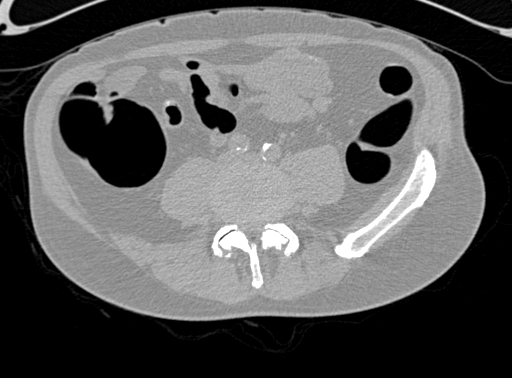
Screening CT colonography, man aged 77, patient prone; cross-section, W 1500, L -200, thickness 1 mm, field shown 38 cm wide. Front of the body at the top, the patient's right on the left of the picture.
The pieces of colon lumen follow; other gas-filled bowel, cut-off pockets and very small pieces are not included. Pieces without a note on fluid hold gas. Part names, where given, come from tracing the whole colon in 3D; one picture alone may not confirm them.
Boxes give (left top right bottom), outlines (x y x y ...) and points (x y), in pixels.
Level: about 1 cm below the top of the iliac crests. Colon lumen: 4 pieces.
Loop of colon, on the patient's right, at (60 99 165 186): 5.2 cm wide. Loop of colon, on the patient's left, at (346 143 389 182): 2.3 cm wide. Loop of colon, on the patient's left, at outline (405 100 410 102 411 106 409 120 406 128 394 143 383 146 362 140 360 137 362 130 371 119): 2.4 cm wide. Loop of colon, on the patient's left, at (380 67 411 94): 2.0 cm wide.